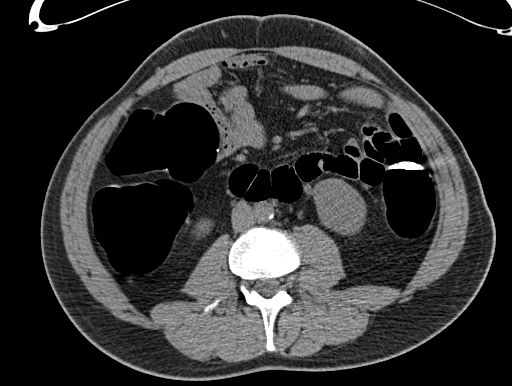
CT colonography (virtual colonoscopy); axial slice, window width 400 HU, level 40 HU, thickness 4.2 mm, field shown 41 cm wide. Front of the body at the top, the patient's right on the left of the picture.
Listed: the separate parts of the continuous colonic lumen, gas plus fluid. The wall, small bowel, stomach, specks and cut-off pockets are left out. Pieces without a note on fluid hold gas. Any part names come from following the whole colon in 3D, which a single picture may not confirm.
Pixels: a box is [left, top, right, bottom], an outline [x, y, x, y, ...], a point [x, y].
Patient prone (lying on the front): fluid settles along the anterior wall.
Height: about 3 cm above the top of the iliac crests. 4 separate pieces of colon lumen.
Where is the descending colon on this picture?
On the patient's left, [384, 161, 433, 235], 3.6 cm wide, about 5% fluid, tagged bright, near 2500 HU, up to 8 mm deep, fluid at [396, 161, 420, 170].
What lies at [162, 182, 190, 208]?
Ascending colon near the cecum, 1.0 cm wide.
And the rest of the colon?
Ascending colon, on the patient's right, [94, 185, 185, 272], 5.8 cm wide.
Transverse colon, on the patient's right, [109, 105, 217, 180], 4.9 cm wide.
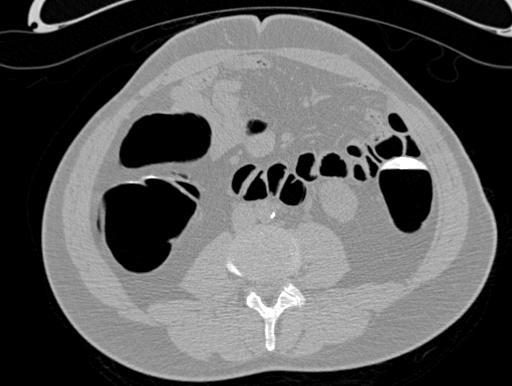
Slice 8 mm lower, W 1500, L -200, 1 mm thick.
Colon lumen: 4 pieces.
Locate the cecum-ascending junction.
On the patient's right, [177, 182, 198, 197], 0.5 cm wide.
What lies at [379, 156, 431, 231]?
Descending colon, 4.0 cm wide, about 15% fluid, contrast-tagged, about 1330 HU, up to 12 mm deep, fluid at [384, 156, 426, 170].
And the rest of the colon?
Ascending colon, on the patient's right, [104, 179, 195, 271], 5.4 cm wide, gas, with bright residue at its wall.
Transverse colon, on the patient's right, [120, 113, 210, 167], 3.8 cm wide.
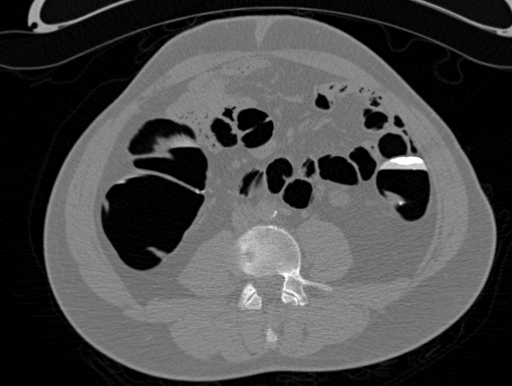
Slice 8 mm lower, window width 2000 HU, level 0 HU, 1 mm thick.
Colon lumen: 4 pieces.
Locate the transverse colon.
On the patient's right, outline [156, 119, 169, 120, 181, 126, 186, 126, 191, 130, 193, 137, 182, 131, 179, 133, 171, 133, 167, 136, 155, 135, 153, 137, 154, 141, 151, 145, 150, 151, 132, 153, 129, 150, 131, 141, 147, 122], 1.6 cm wide.
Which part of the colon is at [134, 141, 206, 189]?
Stretch from the ascending colon to the cecum, 2.7 cm wide, 5% of it is fluid, contrast-tagged, about 280 HU, up to 6 mm deep, fluid at [173, 141, 193, 148].
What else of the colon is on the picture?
Ascending colon, on the patient's right, [102, 175, 203, 269], 5.6 cm wide, gas-filled; some tagged residue lies along the wall.
Descending colon, on the patient's left, [377, 156, 429, 219], 3.2 cm wide, 25% of it is fluid, contrast-tagged, about 1070 HU, up to 13 mm deep, fluid at [382, 156, 426, 171].